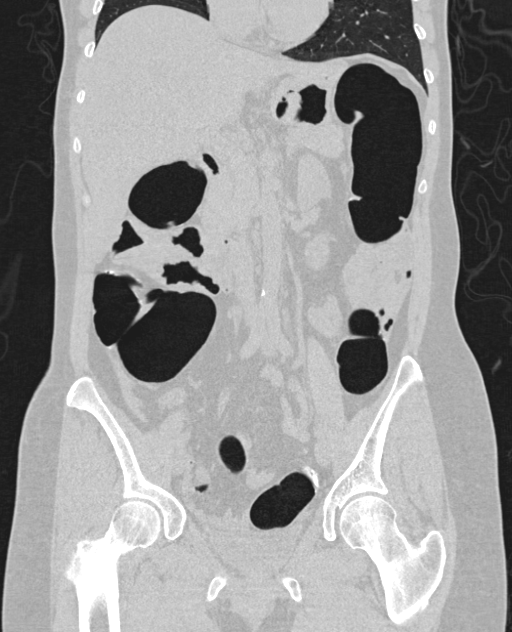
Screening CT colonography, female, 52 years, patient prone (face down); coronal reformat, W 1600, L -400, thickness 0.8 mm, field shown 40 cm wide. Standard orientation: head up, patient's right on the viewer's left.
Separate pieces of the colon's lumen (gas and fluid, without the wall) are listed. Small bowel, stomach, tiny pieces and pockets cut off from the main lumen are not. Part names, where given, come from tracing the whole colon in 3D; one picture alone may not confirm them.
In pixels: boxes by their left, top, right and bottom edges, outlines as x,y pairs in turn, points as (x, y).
6 separate pieces of colon lumen.
Ascending colon, on the patient's right, at outline (103,273,135,282,128,286,138,303,131,326,155,304,157,300,149,300,148,294,156,289,165,293,194,292,212,301,215,316,205,340,172,377,161,381,136,377,125,366,117,342,107,345,101,340,94,322,97,310,93,296,95,279): 5.0 cm wide, no fluid. Transverse colon running into the hepatic flexure, on the patient's right, at (l=129, t=161, r=206, b=227): 4.3 cm wide, gas only. Sigmoid colon, near the midline, at (l=220, t=437, r=244, b=470): 1.7 cm wide, gas only. Sigmoid colon, near the midline, at outline (306,469,312,470,317,480,311,484,313,489,311,498,288,523,274,525,271,528,258,527,250,515,255,501,266,491,279,486,288,475,301,474,301,471): 3.0 cm wide, 5% of it is fluid, contrast-tagged, about 330 HU, fluid at (l=301, t=470, r=317, b=483). Descending colon running into the splenic flexure, on the patient's left, at (l=335, t=64, r=421, b=242): 5.4 cm wide, no fluid. Descending colon near the sigmoid colon, on the patient's left, at (l=337, t=309, r=386, b=393): 3.6 cm wide, filled with gas.